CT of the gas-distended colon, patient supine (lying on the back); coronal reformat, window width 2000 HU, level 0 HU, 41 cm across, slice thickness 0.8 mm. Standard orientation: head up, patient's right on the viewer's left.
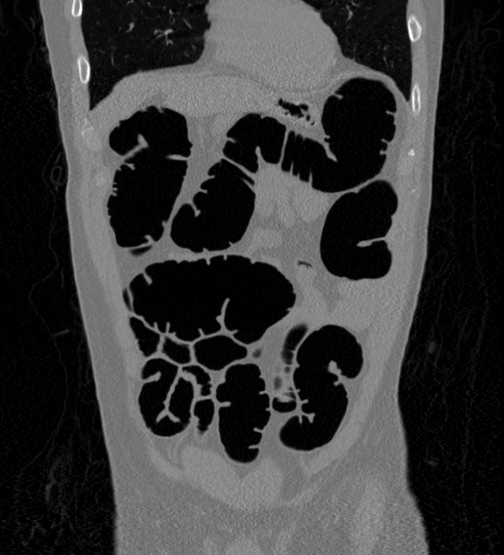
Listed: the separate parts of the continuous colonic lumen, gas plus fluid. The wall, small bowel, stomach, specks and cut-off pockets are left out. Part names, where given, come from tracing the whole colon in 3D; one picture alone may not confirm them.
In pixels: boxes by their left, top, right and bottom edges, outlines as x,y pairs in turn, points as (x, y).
Colon lumen: 8 pieces.
1. Loop of colon, on the patient's right: (l=108, t=106, r=191, b=246); 4.7 cm wide; gas-filled, no fluid.
2. Loop of colon, across the midline: (l=130, t=256, r=294, b=342); 5.5 cm wide; filled with gas.
3. Loop of colon, near the midline: outline (223,159,252,180,240,178,254,194,251,215,240,238,234,242,229,240,226,248,203,247,195,252,173,240,173,219,185,204,191,207,195,218,201,213,194,196,198,192,207,193,201,184,215,177,209,175,209,171); 4.1 cm wide; gas-filled, no fluid.
4. Loop of colon, near the midline: (l=216, t=364, r=269, b=461); 2.9 cm wide; gas-filled, no fluid.
5. Loop of colon, near the midline: outline (248,114,257,114,261,119,272,118,284,126,278,161,270,162,264,159,257,144,254,148,257,164,254,172,223,151,227,141,233,143,237,141,227,136,227,133); 2.5 cm wide; filled with gas.
6. Loop of colon, on the patient's left: outline (329,325,354,337,360,347,361,364,355,376,347,376,334,360,327,363,326,370,336,377,332,384,341,384,345,391,345,410,327,442,308,450,298,449,284,443,282,429,292,417,297,416,301,424,305,416,312,423,316,414,302,410,309,400,301,399,294,381,300,366,297,355,307,337); 2.9 cm wide; filled with gas.
7. Loop of colon, on the patient's left: outline (357,78,380,82,392,95,395,110,385,110,393,118,392,138,380,139,386,146,378,153,385,157,372,177,341,190,318,189,313,186,310,170,305,180,299,172,293,173,292,161,288,170,282,168,289,134,317,142,326,157,336,162,330,143,325,140,331,137,322,123,323,110,327,99,342,99,336,93); 4.7 cm wide; filled with gas.
8. Loop of colon, on the patient's left: (l=321, t=181, r=396, b=279); 3.9 cm wide; gas-filled, no fluid.